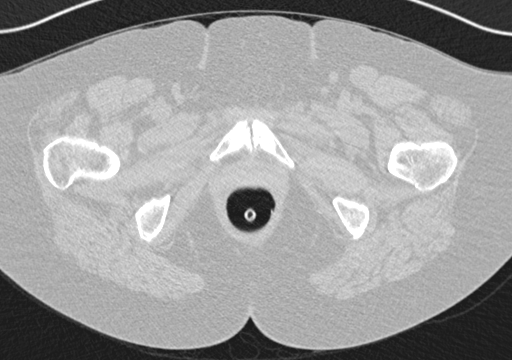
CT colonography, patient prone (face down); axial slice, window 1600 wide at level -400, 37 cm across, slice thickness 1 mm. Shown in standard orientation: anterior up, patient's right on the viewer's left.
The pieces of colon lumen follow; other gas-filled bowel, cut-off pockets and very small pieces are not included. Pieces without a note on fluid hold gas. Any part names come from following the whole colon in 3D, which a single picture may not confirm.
In pixels: boxes by their left, top, right and bottom edges, outlines as x,y pairs in turn, points as (x, y).
The slice lies about 17 cm below the iliac crests. One piece of colon lumen.
1. Rectum, near the midline: (l=227, t=190, r=273, b=229); 2.9 cm wide.
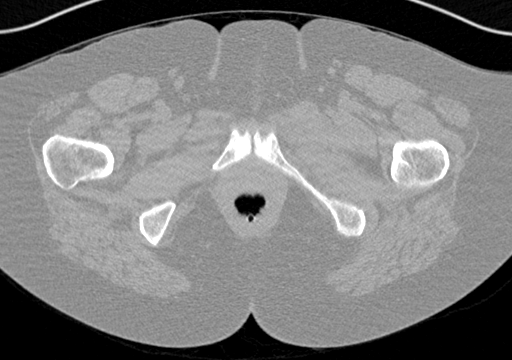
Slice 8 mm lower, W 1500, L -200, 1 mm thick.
One piece of colon lumen.
1. Rectum, near the midline: (l=235, t=196, r=264, b=214); 1.1 cm wide.